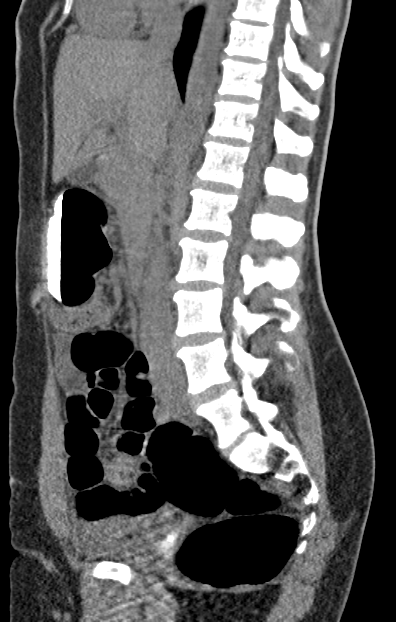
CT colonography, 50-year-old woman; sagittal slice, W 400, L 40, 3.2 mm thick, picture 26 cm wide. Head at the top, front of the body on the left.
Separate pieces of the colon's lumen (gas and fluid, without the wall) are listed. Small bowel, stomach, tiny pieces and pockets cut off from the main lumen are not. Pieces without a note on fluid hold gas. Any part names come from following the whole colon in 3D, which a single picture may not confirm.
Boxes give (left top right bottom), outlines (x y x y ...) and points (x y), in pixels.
Position: prone (face down), as the fluid layers on the anterior side.
The plane lies in the midline. The open lumen of the colon shows in 4 places.
Transverse colon at (48 191 110 303): 3.6 cm wide, fluid fills about 25%, tagged bright, near 1450 HU, up to 10 mm deep, fluid at (48 195 63 298). Sigmoid colon near the rectum at outline (170 423 186 428 188 439 200 437 207 442 218 460 235 476 233 488 214 514 190 511 168 497 150 447 157 430): 3.9 cm wide. Rectum at (179 517 295 585): 4.1 cm wide. Upper rectum or lowest sigmoid colon at outline (245 481 253 484 258 492 270 499 272 501 271 505 262 509 258 509 257 511 232 511 230 509 232 499 237 494 242 482): 1.6 cm wide.